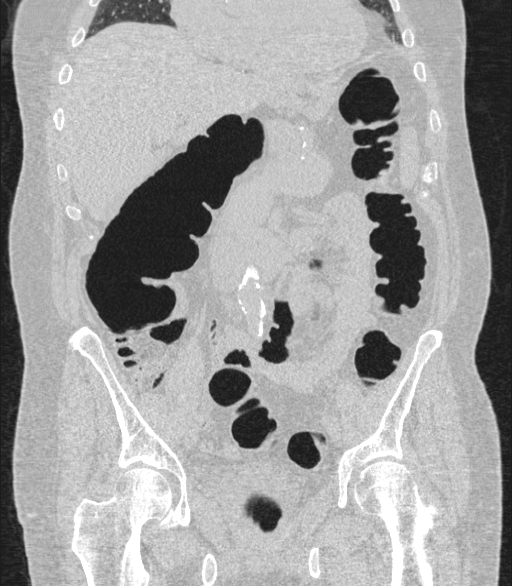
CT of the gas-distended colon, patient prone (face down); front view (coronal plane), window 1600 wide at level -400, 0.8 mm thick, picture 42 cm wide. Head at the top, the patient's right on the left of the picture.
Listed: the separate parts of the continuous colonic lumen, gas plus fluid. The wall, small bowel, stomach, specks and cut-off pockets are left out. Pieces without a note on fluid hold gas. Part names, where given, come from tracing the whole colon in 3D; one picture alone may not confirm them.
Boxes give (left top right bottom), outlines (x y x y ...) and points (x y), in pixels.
9 separate pieces of colon lumen.
1. Stretch from the hepatic flexure to the cecum, on the patient's right: outline (228 115 239 116 243 125 252 118 258 121 262 130 259 156 233 176 219 207 201 202 211 219 202 235 188 234 198 251 192 264 173 270 165 278 139 278 146 286 166 286 174 293 168 315 138 329 130 326 124 331 112 331 99 315 86 287 90 260 99 241 134 190 175 156 186 152 192 139 209 137 207 130); 6.4 cm wide.
2. Sigmoid colon, near the midline: (209 369 250 405); 2.8 cm wide.
3. Sigmoid colon, near the midline: outline (253 399 258 402 252 409 265 409 267 411 267 418 274 420 275 427 269 430 257 447 242 447 234 438 232 426 237 418 249 410 239 409); 2.7 cm wide.
4. Rectum, near the midline: outline (259 499 264 503 270 503 271 507 275 506 279 509 280 516 277 519 275 526 271 529 265 530 261 527 260 522 253 518 253 510 251 508 249 510 248 509 251 508 249 506 253 506 253 504 256 504); 1.6 cm wide.
5. Sigmoid colon, on the patient's left: (288 432 318 467); 2.2 cm wide.
6. Splenic flexure, on the patient's left: (339 69 398 123); 3.6 cm wide.
7. Transverse colon near the splenic flexure, on the patient's left: outline (392 123 397 126 393 133 377 136 375 139 377 143 384 141 389 143 388 146 382 148 383 152 391 152 391 158 385 161 388 166 381 168 373 177 366 178 365 176 356 175 352 167 352 159 355 152 358 149 370 148 372 145 370 143 357 143 354 133 361 130 374 131); 2.3 cm wide.
8. Junction of the sigmoid and descending colon, on the patient's left: (355 331 400 378); 2.8 cm wide.
9. Transverse colon, on the patient's left: (366 193 425 312); 3.5 cm wide.